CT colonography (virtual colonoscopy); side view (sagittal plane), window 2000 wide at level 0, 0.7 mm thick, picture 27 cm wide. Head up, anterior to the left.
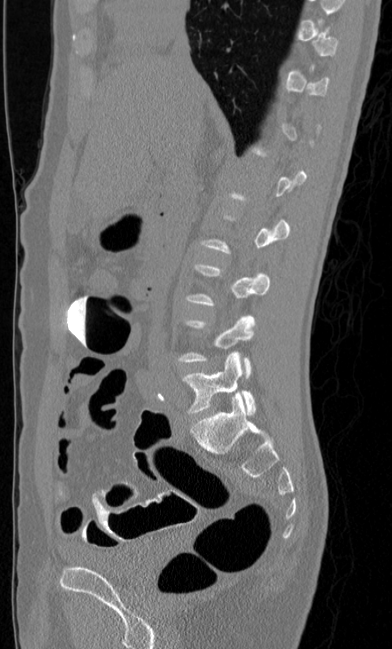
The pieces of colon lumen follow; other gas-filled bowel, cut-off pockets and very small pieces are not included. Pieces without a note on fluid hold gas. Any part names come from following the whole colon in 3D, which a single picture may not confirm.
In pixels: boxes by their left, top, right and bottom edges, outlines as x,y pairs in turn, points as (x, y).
The fluid lies against the front wall of the bowel, so the patient is prone.
The plane lies 3 cm right of the midline. The open lumen of the colon shows in 6 places.
Transverse colon at (l=67, t=296, r=129, b=353): 2.8 cm wide, 30% of it is fluid, tagged (1400 HU), up to 15 mm deep, fluid at (l=67, t=296, r=88, b=346). Transverse colon near the right colic (hepatic) flexure at (l=101, t=215, r=140, b=251): 1.9 cm wide. Transverse colon at (l=111, t=296, r=130, b=311): 0.8 cm wide. Sigmoid colon near the rectum at outline (162,448,172,448,186,453,196,466,218,478,227,492,227,498,223,503,214,507,204,506,169,482,155,464,155,454): 2.3 cm wide, gas-filled; some tagged residue lies along the wall. Rectum at (l=158, t=553, r=215, b=592): 2.6 cm wide. Rectum near the sigmoid colon at (l=194, t=505, r=269, b=571): 3.6 cm wide.